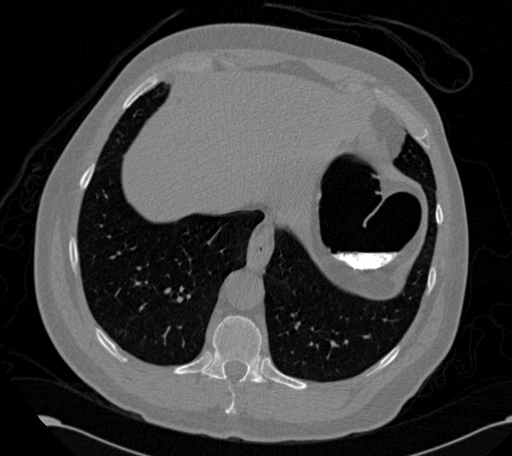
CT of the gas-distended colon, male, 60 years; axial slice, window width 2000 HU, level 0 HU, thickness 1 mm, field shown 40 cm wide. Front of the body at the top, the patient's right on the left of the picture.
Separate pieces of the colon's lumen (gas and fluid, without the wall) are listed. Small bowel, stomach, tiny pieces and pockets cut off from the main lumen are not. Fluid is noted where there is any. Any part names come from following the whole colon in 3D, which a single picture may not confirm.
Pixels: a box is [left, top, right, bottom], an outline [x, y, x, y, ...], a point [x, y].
Patient supine (face up): fluid settles along the back wall.
Height: about 18 cm above the iliac crests. The open lumen of the colon shows in one place.
1. Colonic loop, on the patient's left: [319, 156, 420, 268]; 4.2 cm wide; fluid fills about 10%, contrast-tagged, about 1320 HU, up to 14 mm deep, fluid at [333, 251, 397, 268].